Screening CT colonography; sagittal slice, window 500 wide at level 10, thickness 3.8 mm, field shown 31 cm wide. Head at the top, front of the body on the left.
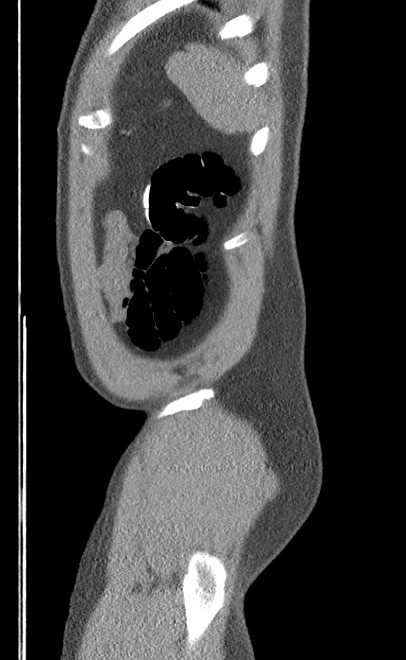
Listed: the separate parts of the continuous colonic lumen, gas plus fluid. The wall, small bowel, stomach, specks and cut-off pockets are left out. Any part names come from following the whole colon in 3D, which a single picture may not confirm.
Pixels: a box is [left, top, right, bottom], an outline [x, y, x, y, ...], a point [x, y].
Position: prone (lying on the front), as the fluid layers on the anterior side.
The plane lies 14 cm left of the midline. The open lumen of the colon shows in one place.
Descending colon at outline [187, 156, 197, 157, 203, 170, 207, 168, 205, 157, 219, 160, 234, 187, 230, 191, 218, 190, 224, 197, 221, 205, 216, 204, 215, 189, 204, 193, 186, 188, 185, 194, 197, 198, 197, 203, 191, 205, 175, 200, 173, 206, 193, 219, 198, 229, 193, 235, 175, 241, 162, 235, 161, 226, 155, 228, 147, 220, 144, 195, 161, 167, 177, 159, 185, 161]: 2.6 cm wide, 5% of it is fluid, tagged bright, near 500 HU, up to 7 mm deep, fluid at [144, 185, 152, 214].